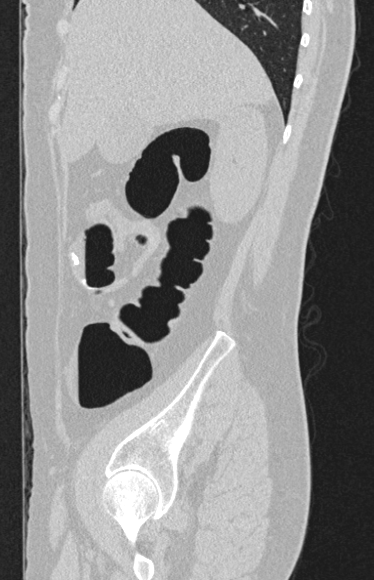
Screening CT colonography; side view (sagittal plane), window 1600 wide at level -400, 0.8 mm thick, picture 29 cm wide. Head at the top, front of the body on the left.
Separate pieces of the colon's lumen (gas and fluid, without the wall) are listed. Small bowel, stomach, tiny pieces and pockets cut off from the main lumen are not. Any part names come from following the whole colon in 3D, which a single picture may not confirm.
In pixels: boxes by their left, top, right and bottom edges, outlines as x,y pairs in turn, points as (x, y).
Position: prone, as the fluid layers on the anterior side.
The plane lies 7 cm right of the midline. 4 separate pieces of colon lumen.
1. Cecum: (l=64, t=323, r=151, b=407); 4.9 cm wide; about 10% fluid, not tagged, about 10 HU, up to 12 mm deep, fluid at (l=64, t=355, r=78, b=394).
2. Transverse colon: (l=69, t=224, r=114, b=286); 3.1 cm wide; 30% of it is fluid, up to 15 mm deep, fluid at (l=69, t=233, r=87, b=285).
3. Ascending colon near the cecum: outline (195,208,207,212,210,218,206,223,210,225,211,237,204,240,208,250,202,258,192,258,200,263,201,273,188,287,173,286,183,296,176,304,177,316,166,322,165,335,146,341,122,321,121,309,127,304,140,307,143,290,161,286,162,262,171,248,167,236,169,224,177,218,187,218); 2.8 cm wide; no fluid.
4. Transverse colon running into the hepatic flexure: outline (178,128,197,129,207,135,207,168,201,177,189,180,183,173,180,156,173,153,170,156,178,179,175,191,159,214,147,217,130,205,126,184,149,144,165,132); 3.7 cm wide; gas only.